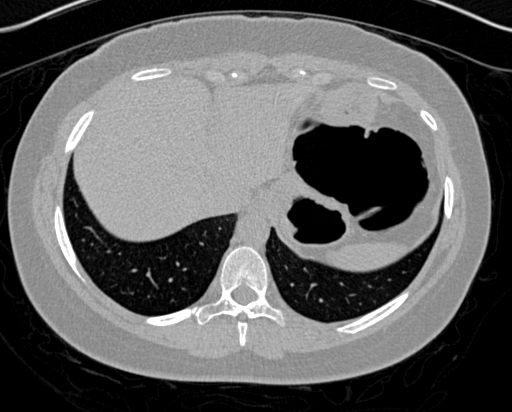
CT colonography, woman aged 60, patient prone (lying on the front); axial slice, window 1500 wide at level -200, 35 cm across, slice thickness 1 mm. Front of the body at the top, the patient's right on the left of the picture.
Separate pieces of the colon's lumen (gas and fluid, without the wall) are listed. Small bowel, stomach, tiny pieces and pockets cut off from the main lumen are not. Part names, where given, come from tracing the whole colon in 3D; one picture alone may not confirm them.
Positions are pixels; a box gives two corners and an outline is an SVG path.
Level: about 21 cm above the iliac crests. The open lumen of the colon shows in one place.
1. Colon, on the patient's left: x1=293 y1=124 x2=427 y2=229; 5.0 cm wide; filled with gas.